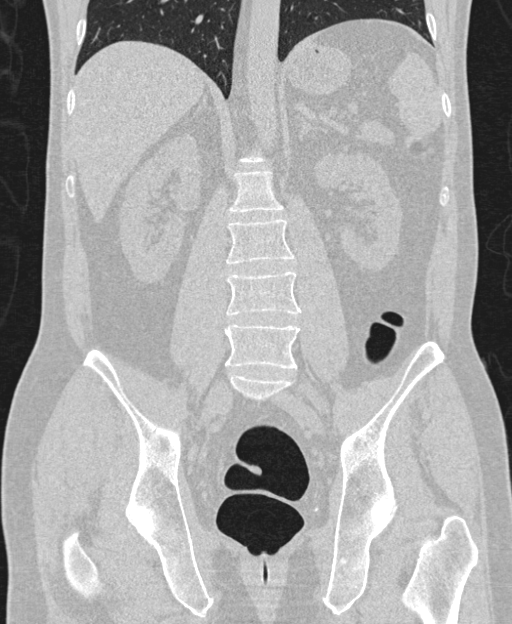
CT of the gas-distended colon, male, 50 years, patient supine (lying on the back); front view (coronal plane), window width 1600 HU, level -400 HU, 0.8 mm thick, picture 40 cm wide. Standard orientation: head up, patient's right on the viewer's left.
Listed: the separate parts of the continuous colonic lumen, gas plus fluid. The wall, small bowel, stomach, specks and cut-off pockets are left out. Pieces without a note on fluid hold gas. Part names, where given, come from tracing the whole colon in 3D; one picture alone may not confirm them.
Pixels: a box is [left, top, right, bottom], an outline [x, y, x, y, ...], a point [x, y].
The open lumen of the colon shows in 4 places.
1. Rectum, across the midline: [217, 494, 303, 554]; 4.2 cm wide.
2. Upper rectum or lowest sigmoid colon, near the midline: [225, 426, 308, 500]; 3.5 cm wide.
3. Sigmoid-descending junction, on the patient's left: [366, 323, 394, 361]; 1.9 cm wide.
4. Descending colon, on the patient's left: [382, 313, 402, 325]; 0.8 cm wide.